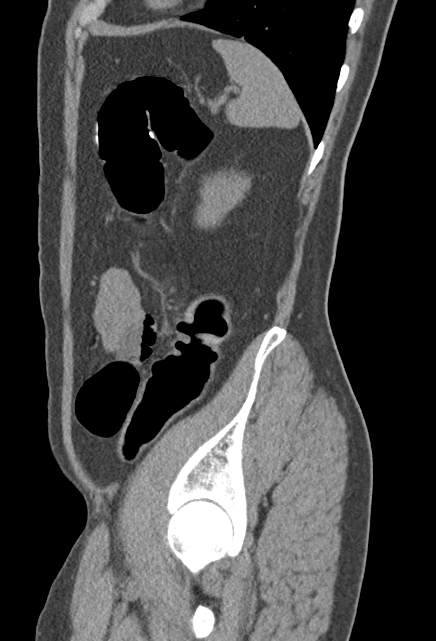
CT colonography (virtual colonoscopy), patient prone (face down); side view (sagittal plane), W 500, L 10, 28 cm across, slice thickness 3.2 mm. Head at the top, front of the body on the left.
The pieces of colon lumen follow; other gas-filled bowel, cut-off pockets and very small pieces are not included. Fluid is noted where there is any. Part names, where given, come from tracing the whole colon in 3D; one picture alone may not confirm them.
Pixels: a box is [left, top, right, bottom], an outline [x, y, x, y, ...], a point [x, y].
The plane lies 9 cm left of the midline. 4 separate pieces of colon lumen.
| Part | Place | Width |
| --- | --- | --- |
| transverse colon | [77, 364, 137, 435] | 3.1 cm |
| splenic flexure running into the transverse colon | outline [143, 77, 162, 79, 178, 87, 188, 108, 210, 135, 191, 155, 180, 153, 178, 146, 167, 149, 153, 128, 151, 111, 146, 106, 143, 109, 144, 128, 159, 152, 156, 161, 162, 171, 162, 194, 152, 209, 136, 211, 121, 203, 107, 174, 109, 161, 101, 155, 99, 115, 107, 99, 121, 85] | 3.2 cm |
| junction of the sigmoid and descending colon | outline [194, 341, 214, 355, 207, 364, 207, 376, 198, 393, 172, 411, 151, 438, 135, 445, 133, 454, 127, 455, 128, 430, 154, 376, 154, 365, 171, 356, 179, 359, 184, 354, 178, 348, 178, 342, 189, 346] | 2.9 cm |
| junction of the sigmoid and descending colon | outline [200, 312, 207, 312, 208, 314, 216, 316, 222, 320, 225, 325, 225, 330, 223, 333, 220, 334, 216, 331, 207, 330, 194, 330, 188, 333, 187, 331, 178, 328, 179, 324, 194, 326, 196, 324, 196, 315] | 1.1 cm |